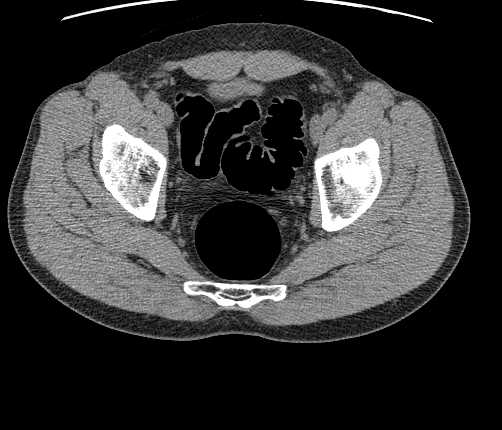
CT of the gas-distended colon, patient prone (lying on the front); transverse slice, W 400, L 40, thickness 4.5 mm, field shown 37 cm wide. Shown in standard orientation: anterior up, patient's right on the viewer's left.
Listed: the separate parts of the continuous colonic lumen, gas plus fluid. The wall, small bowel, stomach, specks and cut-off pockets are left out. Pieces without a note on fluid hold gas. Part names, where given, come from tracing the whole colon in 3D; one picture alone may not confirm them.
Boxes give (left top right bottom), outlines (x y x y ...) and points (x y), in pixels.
The slice lies about 12 cm below the top of the iliac crests. 2 separate pieces of colon lumen.
1. Rectum near the sigmoid colon, near the midline: (196 202 278 278); 5.6 cm wide.
2. Sigmoid colon, on the patient's left: outline (286 101 297 102 300 107 297 120 301 122 298 125 301 135 289 137 300 141 305 150 296 150 300 163 290 166 292 175 285 185 275 187 271 184 269 192 238 188 224 172 225 153 231 147 239 149 249 145 244 154 244 159 249 161 255 147 259 147 259 157 263 159 266 154 268 161 274 164 277 159 272 152 278 149 265 143 270 139 264 136 262 128 268 123 268 118 274 117 270 108 284 105); 2.5 cm wide.